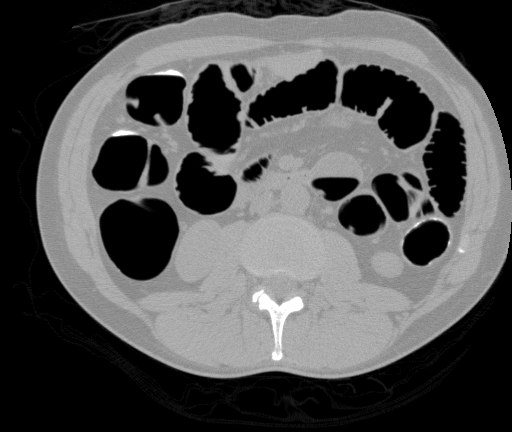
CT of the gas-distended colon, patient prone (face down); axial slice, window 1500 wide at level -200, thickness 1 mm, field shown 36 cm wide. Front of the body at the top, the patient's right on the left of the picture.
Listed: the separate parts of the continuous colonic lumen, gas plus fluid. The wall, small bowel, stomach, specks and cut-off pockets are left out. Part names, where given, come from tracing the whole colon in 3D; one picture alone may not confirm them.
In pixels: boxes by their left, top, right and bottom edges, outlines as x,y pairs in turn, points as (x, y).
Level: about 7 cm above the iliac crests. 5 separate pieces of colon lumen.
1. Transverse colon, on the patient's right: (l=93, t=130, r=146, b=189); 3.2 cm wide; fluid fills about 5%, tagged bright, near 900 HU, up to 6 mm deep, fluid at (l=112, t=130, r=136, b=137).
2. Ascending colon, on the patient's right: (l=100, t=199, r=178, b=279); 4.6 cm wide; no fluid.
3. Transverse colon, on the patient's right: (l=127, t=70, r=184, b=124); 2.9 cm wide; about 5% fluid, tagged bright, near 660 HU, up to 6 mm deep, fluid at (l=154, t=70, r=182, b=77).
4. Transverse colon, on the patient's right: (l=149, t=145, r=167, b=184); 1.2 cm wide; gas-filled, no fluid.
5. Descending colon, on the patient's left: (l=404, t=222, r=448, b=264); 2.4 cm wide; gas, with bright residue at its wall.